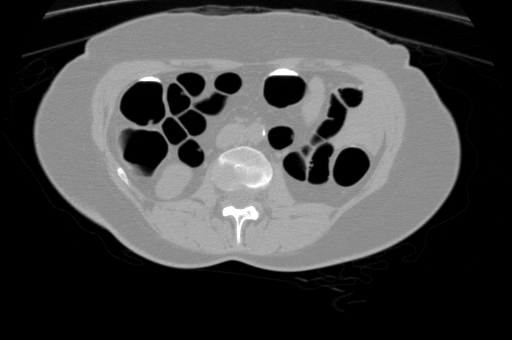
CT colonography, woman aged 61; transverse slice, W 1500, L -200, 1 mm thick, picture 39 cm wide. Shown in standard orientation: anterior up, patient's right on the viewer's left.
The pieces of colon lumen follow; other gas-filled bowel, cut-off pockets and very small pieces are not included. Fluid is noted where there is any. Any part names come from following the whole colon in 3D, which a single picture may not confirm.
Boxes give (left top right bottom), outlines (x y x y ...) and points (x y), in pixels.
The fluid lies against the anterior wall of the bowel, so the patient is prone (lying on the front).
Level: about 7 cm above the iliac crests. The open lumen of the colon shows in 4 places.
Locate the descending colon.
On the patient's left, (334 148 368 185), 2.4 cm wide.
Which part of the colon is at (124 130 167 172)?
Ascending colon, 2.7 cm wide.
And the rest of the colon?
Transverse colon, on the patient's right, (121 77 164 124), 2.9 cm wide, 5% of it is fluid, tagged bright, near 830 HU, up to 5 mm deep, fluid at (139 77 159 83).
Transverse colon, on the patient's left, (264 69 304 106), 2.7 cm wide, 15% of it is fluid, contrast-tagged, about 1100 HU, up to 6 mm deep, fluid at (270 69 297 76).